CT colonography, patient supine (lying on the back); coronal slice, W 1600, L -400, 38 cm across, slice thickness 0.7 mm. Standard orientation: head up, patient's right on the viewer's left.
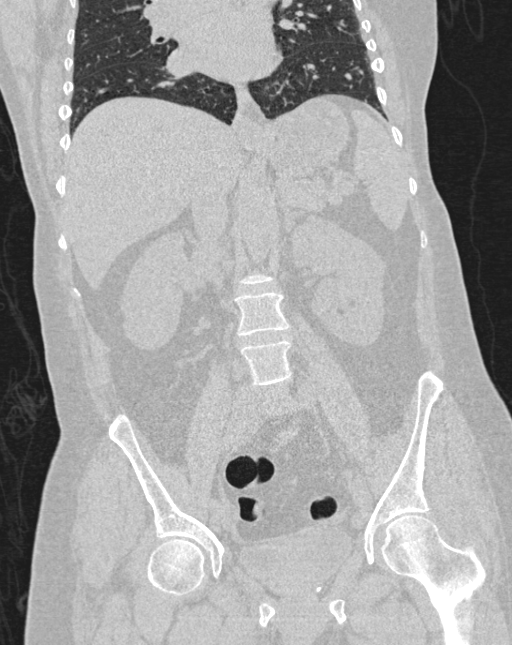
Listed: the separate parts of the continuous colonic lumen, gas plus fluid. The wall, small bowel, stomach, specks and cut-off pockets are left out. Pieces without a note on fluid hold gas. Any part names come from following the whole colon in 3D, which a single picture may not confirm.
Boxes give (left top right bottom), outlines (x y x y ...) and points (x y), in pixels.
Colon lumen: 3 pieces.
1. Sigmoid colon, near the midline: (226 456 273 488); 2.0 cm wide.
2. Sigmoid colon, near the midline: (239 498 254 520); 1.0 cm wide.
3. Sigmoid colon, on the patient's left: (311 498 335 518); 1.2 cm wide.